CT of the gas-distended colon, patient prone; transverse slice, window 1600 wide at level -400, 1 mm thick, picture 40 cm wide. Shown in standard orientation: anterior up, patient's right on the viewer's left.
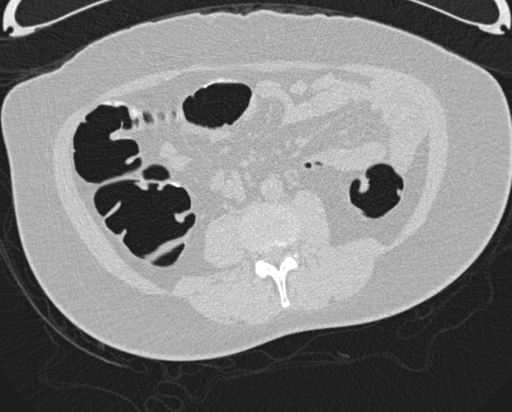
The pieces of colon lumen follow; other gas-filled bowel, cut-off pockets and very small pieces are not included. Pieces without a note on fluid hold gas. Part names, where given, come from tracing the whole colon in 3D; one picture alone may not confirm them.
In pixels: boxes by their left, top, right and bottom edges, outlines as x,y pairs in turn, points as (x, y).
Level: about 4 cm above the iliac crests. The open lumen of the colon shows in 6 places.
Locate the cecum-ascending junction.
On the patient's right, outline (121,181,133,181,144,191,150,184,157,184,158,191,166,185,182,188,189,198,189,207,174,212,173,217,181,224,193,214,193,223,182,235,162,242,142,257,133,253,123,240,127,229,124,227,116,233,106,223,122,202,119,199,103,215,95,203,95,195,101,187), 4.0 cm wide, gas, with bright residue at its wall; on the patient's right, (l=144, t=166, r=168, b=179), 1.1 cm wide.
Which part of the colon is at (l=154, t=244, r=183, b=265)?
Ascending colon, 0.8 cm wide.
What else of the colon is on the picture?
Transverse colon, on the patient's right, (l=74, t=105, r=140, b=182), 3.5 cm wide, gas-filled; some tagged residue lies along the wall.
Transverse colon, on the patient's right, (l=183, t=79, r=250, b=127), 3.3 cm wide, 5% of it is fluid, about 170 HU, up to 5 mm deep, fluid at (l=213, t=79, r=235, b=84).
Descending colon, on the patient's left, outline (379,164,389,166,401,179,402,187,395,189,399,198,397,202,381,215,373,217,367,215,363,209,352,202,350,189,352,183,357,180,359,182,357,191,360,194,365,193,370,186,367,170), 2.3 cm wide.